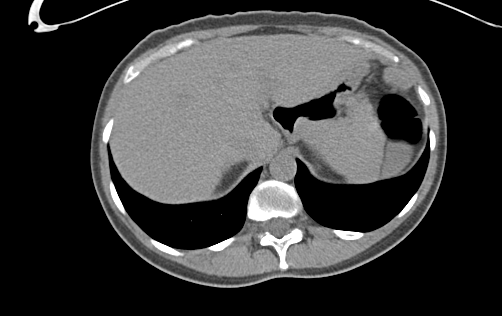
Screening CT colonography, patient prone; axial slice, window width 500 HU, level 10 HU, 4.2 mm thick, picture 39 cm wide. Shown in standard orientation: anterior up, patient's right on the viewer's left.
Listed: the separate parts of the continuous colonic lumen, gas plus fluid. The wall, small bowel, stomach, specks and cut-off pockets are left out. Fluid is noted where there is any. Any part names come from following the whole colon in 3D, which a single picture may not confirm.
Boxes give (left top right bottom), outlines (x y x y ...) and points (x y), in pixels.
Height: about 17 cm above the iliac crests. One piece of colon lumen.
Splenic flexure, on the patient's left, at outline (393 97 404 101 414 113 399 116 396 119 416 119 419 123 419 131 416 137 412 137 404 130 403 126 399 126 393 130 385 128 383 124 384 122 395 119 382 117 380 109 387 99): 1.6 cm wide.